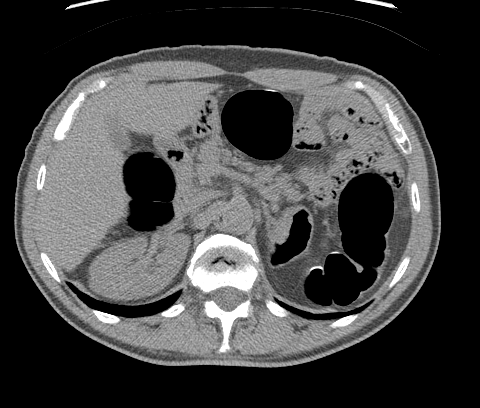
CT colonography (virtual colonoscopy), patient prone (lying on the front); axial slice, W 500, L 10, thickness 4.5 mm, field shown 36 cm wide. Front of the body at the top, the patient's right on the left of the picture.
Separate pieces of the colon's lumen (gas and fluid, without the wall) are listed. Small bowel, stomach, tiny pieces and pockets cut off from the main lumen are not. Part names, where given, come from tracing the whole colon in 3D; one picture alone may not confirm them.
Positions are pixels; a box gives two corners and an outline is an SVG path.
Height: about 10 cm above the top of the iliac crests. The open lumen of the colon shows in 4 places.
1. Right colic (hepatic) flexure, on the patient's right: x1=126 y1=155 x2=173 y2=228; 3.0 cm wide; gas only.
2. Transverse colon, on the patient's left: x1=222 y1=91 x2=291 y2=158; 4.7 cm wide; gas only.
3. Descending colon, on the patient's left: outline M334 254L344 257L358 274H361L365 268L375 274L370 284L360 289L355 298L345 304L336 302L331 295L328 303H321L315 300L308 290L312 272L319 270V275L324 277L327 258Z; 2.5 cm wide; filled with gas.
4. Descending colon, on the patient's left: x1=339 y1=176 x2=392 y2=264; 3.9 cm wide; filled with gas.